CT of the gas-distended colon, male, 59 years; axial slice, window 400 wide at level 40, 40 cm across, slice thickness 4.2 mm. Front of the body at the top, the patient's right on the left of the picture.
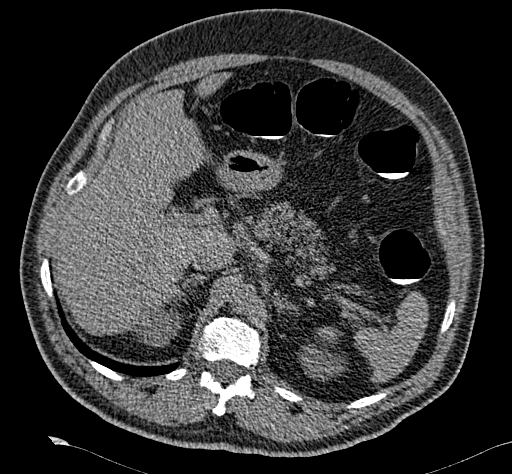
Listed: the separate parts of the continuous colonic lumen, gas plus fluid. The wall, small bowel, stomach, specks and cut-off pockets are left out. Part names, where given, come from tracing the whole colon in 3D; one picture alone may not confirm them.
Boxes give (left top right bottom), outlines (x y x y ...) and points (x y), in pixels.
Position: supine, as the fluid layers on the posterior side.
Height: about 12 cm above the iliac crests. Colon lumen: 4 pieces.
1. Transverse colon, near the midline: (223 84 290 138); 3.4 cm wide; no fluid.
2. Transverse colon, on the patient's left: (297 80 356 133); 3.5 cm wide; gas only.
3. Transverse colon, on the patient's left: (359 132 414 178); 3.3 cm wide; about 10% fluid, tagged bright, near 1030 HU, up to 6 mm deep, fluid at (380 171 406 178).
4. Descending colon, on the patient's left: (380 231 428 283); 3.2 cm wide; about 5% fluid, tagged (860 HU), up to 5 mm deep, fluid at (391 278 417 283).
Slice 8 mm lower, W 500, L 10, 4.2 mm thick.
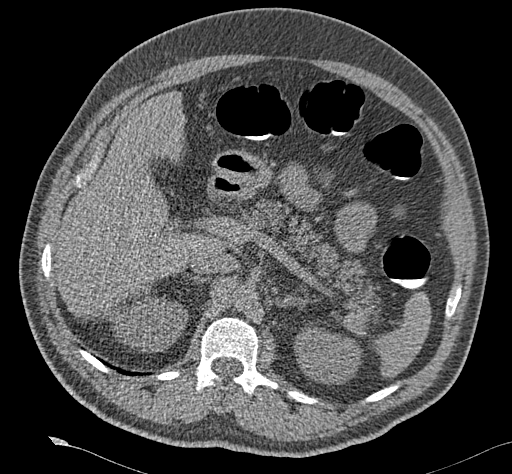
The open lumen of the colon shows in 4 places.
1. Transverse colon, near the midline: (217 86 289 139); 3.4 cm wide; 5% of it is fluid, tagged bright, near 810 HU, up to 5 mm deep, fluid at (246 133 269 139).
2. Transverse colon, on the patient's left: (306 81 363 132); 2.8 cm wide; gas, with bright residue at its wall.
3. Transverse colon, on the patient's left: (374 125 420 175); 3.1 cm wide; gas-filled; some tagged residue lies along the wall.
4. Descending colon, on the patient's left: (384 238 428 287); 3.1 cm wide; fluid fills about 15%, tagged bright, near 900 HU, up to 9 mm deep, fluid at (391 277 422 287).
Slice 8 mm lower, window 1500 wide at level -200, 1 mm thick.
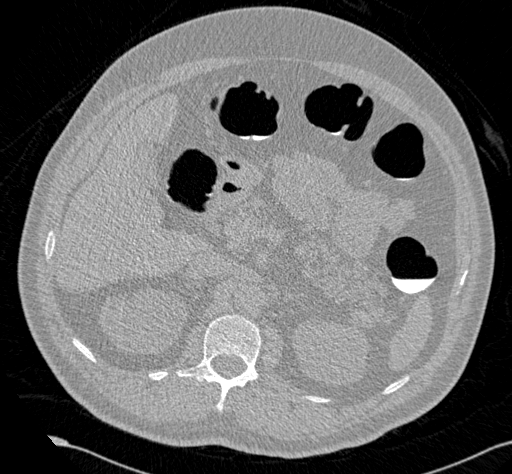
The open lumen of the colon shows in 5 places.
1. Hepatic flexure, on the patient's right: (168 150 216 211); 3.3 cm wide; filled with gas.
2. Transverse colon, near the midline: (220 82 277 139); 3.6 cm wide; fluid fills about 5%, tagged bright, near 680 HU, up to 5 mm deep, fluid at (240 134 268 139).
3. Transverse colon, on the patient's left: (305 84 372 139); 3.2 cm wide; filled with gas.
4. Transverse colon, on the patient's left: (373 123 424 177); 3.5 cm wide; gas only.
5. Descending colon, on the patient's left: (387 237 436 293); 3.2 cm wide; about 25% fluid, tagged bright, near 960 HU, up to 14 mm deep, fluid at (392 276 433 293).